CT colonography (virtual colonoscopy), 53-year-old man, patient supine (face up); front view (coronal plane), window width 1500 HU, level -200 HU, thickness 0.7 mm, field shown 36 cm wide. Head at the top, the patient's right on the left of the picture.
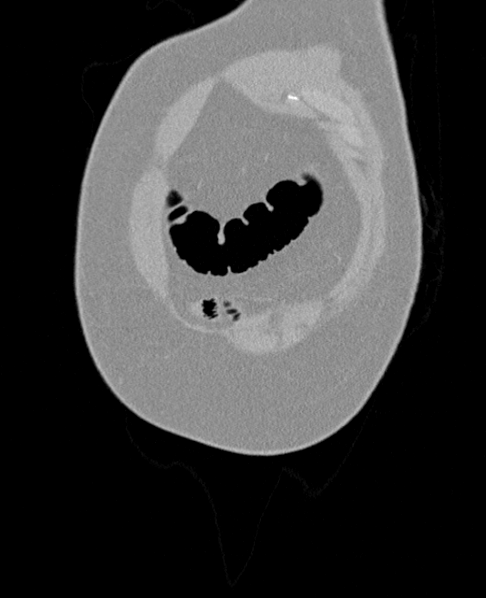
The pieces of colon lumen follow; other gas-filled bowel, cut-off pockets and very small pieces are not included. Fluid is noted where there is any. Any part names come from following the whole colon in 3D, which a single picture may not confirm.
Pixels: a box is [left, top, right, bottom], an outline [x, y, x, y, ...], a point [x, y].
2 separate pieces of colon lumen.
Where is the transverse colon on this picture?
On the patient's right, [169, 207, 185, 219], 0.6 cm wide; across the midline, outline [309, 180, 317, 184, 321, 193, 317, 211, 306, 217, 307, 222, 295, 238, 258, 259, 255, 265, 239, 272, 228, 265, 224, 274, 214, 274, 209, 269, 205, 273, 195, 270, 178, 254, 170, 229, 186, 222, 193, 212, 206, 213, 216, 220, 216, 241, 222, 245, 230, 220, 236, 218, 245, 226, 249, 224, 244, 212, 250, 205, 263, 203, 268, 211, 274, 210, 267, 195, 275, 185, 291, 181, 303, 186], 3.1 cm wide.